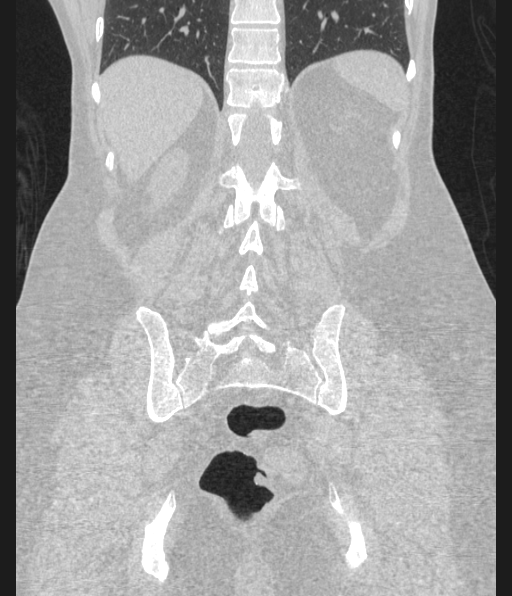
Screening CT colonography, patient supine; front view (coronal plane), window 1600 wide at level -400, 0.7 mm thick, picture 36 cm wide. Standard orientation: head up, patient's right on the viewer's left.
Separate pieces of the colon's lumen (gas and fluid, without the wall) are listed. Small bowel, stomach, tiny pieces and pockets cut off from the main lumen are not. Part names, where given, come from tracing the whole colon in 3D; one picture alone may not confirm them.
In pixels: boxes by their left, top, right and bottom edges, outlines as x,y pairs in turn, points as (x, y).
The open lumen of the colon shows in 2 places.
Rectum, near the midline, at outline (234,452,253,458,256,469,260,471,257,470,252,477,254,485,267,489,272,495,258,510,238,513,236,511,239,510,233,509,234,506,229,504,226,496,204,489,200,485,203,474,217,455): 3.1 cm wide, gas only. Upper rectum or lowest sigmoid colon, near the midline, at (l=228, t=406, r=284, b=435): 1.9 cm wide, no fluid.